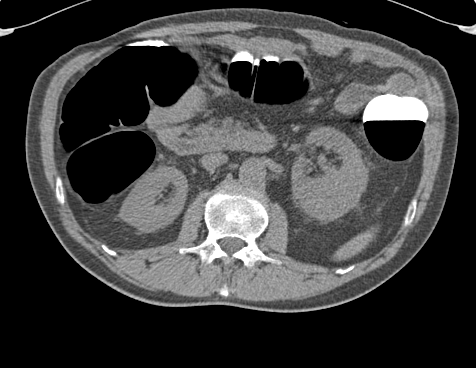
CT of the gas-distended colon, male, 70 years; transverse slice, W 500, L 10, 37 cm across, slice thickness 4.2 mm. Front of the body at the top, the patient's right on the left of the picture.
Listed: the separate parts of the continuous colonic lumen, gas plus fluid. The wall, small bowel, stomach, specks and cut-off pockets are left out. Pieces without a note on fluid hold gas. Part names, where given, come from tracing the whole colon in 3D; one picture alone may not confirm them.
Positions are pixels; a box gives two corners and an outline is an SVG path.
The fluid lies against the anterior wall of the bowel, so the patient is prone (face down).
Level: about 8 cm above the top of the iliac crests. Colon lumen: 5 pieces.
1. Colon, on the patient's right: outline M145 41L163 42L188 59L192 66L189 82L175 99L164 104L155 101L145 82L147 111L141 121L125 124L119 116L117 124L108 122L107 130L69 147L61 134L62 125L67 123L63 108L68 95L104 60L131 43Z; 4.4 cm wide; under 5% fluid, tagged bright, near 790 HU, up to 5 mm deep, fluid at x1=130 y1=41 x2=165 y2=47.
2. Colon, on the patient's right: x1=68 y1=132 x2=153 y2=201; 4.1 cm wide.
3. Colon, near the midline: outline M239 54H247L252 59L253 61L255 59H259V62L258 64H255L253 61L250 63V68L249 69V73L248 74V85L249 86L251 85V82L253 79V76L254 75V73V75L253 76V81L252 82V85L251 86L250 92L248 91L245 94L243 92H242V87L241 86L237 87L231 80V78L230 77V71L231 70L232 64L233 63V59Z; 1.5 cm wide; about 25% fluid, tagged bright, near 810 HU, up to 9 mm deep, fluid at x1=233 y1=54 x2=259 y2=64.
4. Colon, on the patient's left: x1=255 y1=58 x2=301 y2=101; 2.5 cm wide; about 5% fluid, contrast-tagged, about 550 HU, up to 4 mm deep, fluid at x1=264 y1=58 x2=279 y2=62.
5. Colon, on the patient's left: x1=364 y1=95 x2=425 y2=159; 4.4 cm wide; about 45% fluid, tagged (970 HU), up to 22 mm deep, fluid at x1=364 y1=95 x2=425 y2=122.